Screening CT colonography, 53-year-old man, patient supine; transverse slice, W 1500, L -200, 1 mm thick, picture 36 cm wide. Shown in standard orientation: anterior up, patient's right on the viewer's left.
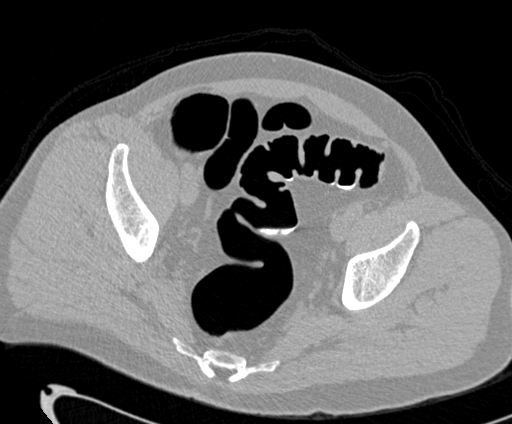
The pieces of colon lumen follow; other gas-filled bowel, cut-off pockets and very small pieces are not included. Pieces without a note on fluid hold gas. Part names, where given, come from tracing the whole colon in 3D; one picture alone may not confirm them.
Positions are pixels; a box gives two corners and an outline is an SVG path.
Height: about 10 cm below the iliac crests. The open lumen of the colon shows in 2 places.
1. Cecum, near the midline: x1=171 y1=94 x2=227 y2=151; 3.7 cm wide.
2. Sigmoid colon near the rectum, near the midline: outline M323 135L328 136L325 157L336 139L383 154L376 181L360 186L361 167L350 184L339 183V168L330 182L320 179L316 168L311 175L292 168L290 177L267 170L268 180L284 184L277 190L290 194L293 229L267 234L233 214L286 253L290 291L251 328L221 334L203 329L192 307L197 284L222 266L264 265L261 259L226 253L218 231L219 219L237 199L267 206L240 185L249 154L293 136L303 168L305 141Z; 4.5 cm wide; a little fluid, tagged (620 HU), up to 6 mm deep, fluid at x1=261 y1=226 x2=293 y2=234.